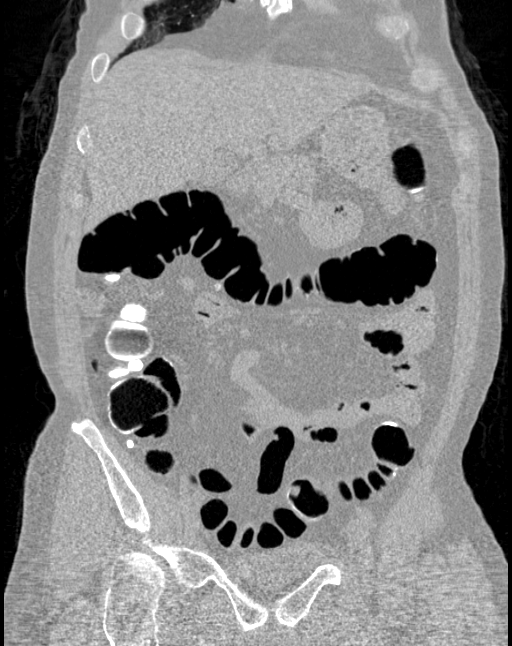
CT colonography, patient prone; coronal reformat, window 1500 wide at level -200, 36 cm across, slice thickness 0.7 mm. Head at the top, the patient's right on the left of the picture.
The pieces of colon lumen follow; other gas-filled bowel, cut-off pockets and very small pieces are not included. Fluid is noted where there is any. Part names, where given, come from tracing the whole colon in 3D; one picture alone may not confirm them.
Boxes give (left top right bottom), outlines (x y x y ...) and points (x y), in pixels.
12 separate pieces of colon lumen.
1. Colon, on the patient's right: outline (192 190 215 195 236 235 255 246 268 285 261 304 259 289 244 301 227 292 225 280 240 264 221 278 207 274 202 260 222 239 194 255 203 226 190 236 187 252 179 245 170 261 155 255 163 265 155 277 134 274 131 265 99 272 79 267 83 239 95 235 105 220 117 213 135 220 133 209 146 201 166 217 160 198 184 193 190 208); 3.5 cm wide.
2. Colon, on the patient's right: (107 305 151 376); 2.9 cm wide; part gas, part fluid.
3. Colon, on the patient's right: (109 377 166 436); 3.0 cm wide; gas-filled; some tagged residue lies along the wall.
4. Colon, near the midline: (268 285 281 304); 0.8 cm wide.
5. Colon, on the patient's left: outline (296 481 307 481 316 494 319 496 323 496 327 502 326 510 318 513 317 515 315 515 314 513 312 515 307 515 300 510 292 498 296 498 301 490 300 484 294 483); 1.6 cm wide; gas, with bright residue at its wall.
6. Colon, on the patient's left: (302 278 311 291); 0.7 cm wide.
7. Colon, on the patient's left: (320 235 435 305); 3.4 cm wide.
8. Colon, on the patient's left: (340 483 350 498); 0.5 cm wide.
9. Colon, on the patient's left: (353 479 369 498); 0.9 cm wide.
10. Colon, on the patient's left: (369 472 384 489); 0.7 cm wide.
11. Colon, on the patient's left: (373 426 413 464); 2.2 cm wide; gas-filled; some tagged residue lies along the wall.
12. Colon, on the patient's left: (392 147 423 186); 1.8 cm wide; a trace of fluid.